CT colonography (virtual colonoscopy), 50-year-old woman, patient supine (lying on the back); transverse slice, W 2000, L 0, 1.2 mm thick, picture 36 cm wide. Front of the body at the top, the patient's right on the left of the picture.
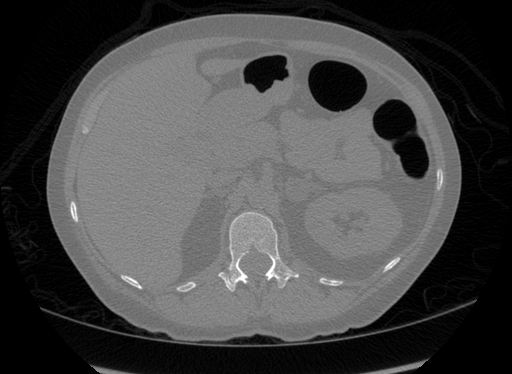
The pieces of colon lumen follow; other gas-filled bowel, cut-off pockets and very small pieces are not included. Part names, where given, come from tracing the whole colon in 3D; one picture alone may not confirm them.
Positions are pixels; a box gives two corners and an outline is an SVG path.
Level: about 11 cm above the top of the iliac crests. Colon lumen: 2 pieces.
Transverse colon, on the patient's left, at x1=309 y1=61 x2=365 y2=110: 3.4 cm wide, gas-filled, no fluid. Descending colon, on the patient's left, at outline M390 100L401 101L414 117V130H408L404 135L414 134L424 145L427 166L421 176L409 175L406 172L401 156L394 149V144L398 140L382 137L374 127L375 112Z: 2.5 cm wide, gas only.